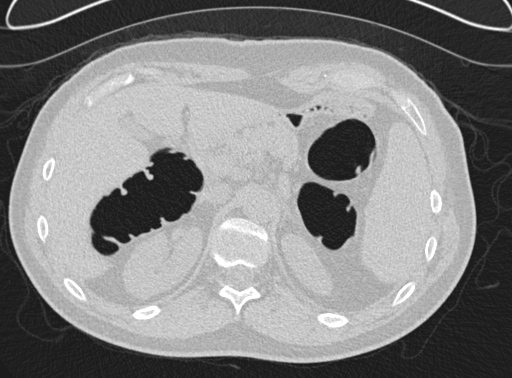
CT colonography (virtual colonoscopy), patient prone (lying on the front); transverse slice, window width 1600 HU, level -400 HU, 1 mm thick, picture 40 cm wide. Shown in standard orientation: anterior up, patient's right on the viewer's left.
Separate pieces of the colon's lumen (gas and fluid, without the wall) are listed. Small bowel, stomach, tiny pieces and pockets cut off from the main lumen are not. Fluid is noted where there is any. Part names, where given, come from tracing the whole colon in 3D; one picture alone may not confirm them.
In pixels: boxes by their left, top, right and bottom edges, outlines as x,y pairs in turn, points as (x, y).
Level: about 16 cm above the top of the iliac crests. Colon lumen: 3 pieces.
Transverse colon running into the right colic (hepatic) flexure, on the patient's right, at outline (166,149,170,154,183,154,182,159,192,161,201,174,200,187,188,191,194,195,189,209,174,220,160,216,160,226,137,235,128,233,129,240,125,242,102,235,117,249,107,254,100,252,92,240,95,231,91,217,96,206,116,189,126,195,123,184,137,173,143,172,152,180,154,175,147,168,154,164,151,159): 3.4 cm wide. Descending colon near the left colic (splenic) flexure, on the patient's left, at (l=298, t=183, r=355, b=248): 3.2 cm wide. Transverse colon near the left colic (splenic) flexure, on the patient's left, at (l=308, t=120, r=374, b=179): 3.7 cm wide.
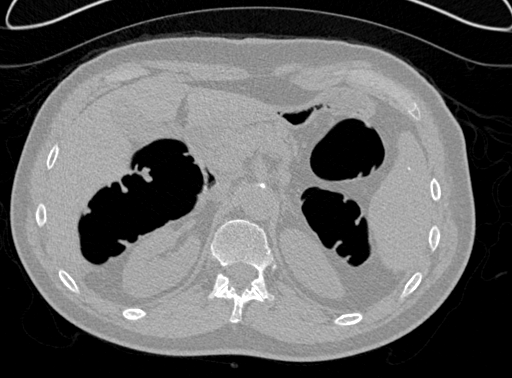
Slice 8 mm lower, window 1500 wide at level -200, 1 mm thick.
3 separate pieces of colon lumen.
Transverse colon running into the right colic (hepatic) flexure, on the patient's right, at outline (164,139,181,142,187,150,182,154,190,156,200,171,202,184,192,208,139,233,132,242,118,238,116,241,124,249,103,262,88,260,81,249,79,222,92,211,89,202,113,183,127,193,122,181,127,175,136,174,150,183,151,169,145,165,139,170,137,162,132,168,133,157,144,147): 3.7 cm wide. Descending colon, on the patient's left, at outline (314,187,340,194,343,203,351,200,358,206,359,214,353,222,357,226,364,218,368,245,368,255,359,264,348,262,352,256,350,254,342,256,337,252,336,249,343,243,341,239,327,247,309,224,302,210,306,200,302,195): 3.2 cm wide. Transverse colon near the left colic (splenic) flexure, on the patient's left, at (l=310, t=119, r=383, b=179): 4.0 cm wide.
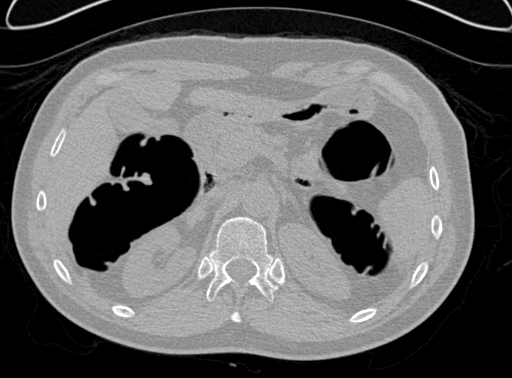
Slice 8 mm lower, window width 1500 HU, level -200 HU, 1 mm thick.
Colon lumen: 3 pieces.
Transverse colon running into the right colic (hepatic) flexure, on the patient's right, at outline (136,134,143,136,138,142,140,147,150,138,157,142,166,135,183,141,196,166,196,193,179,214,131,240,127,250,114,261,105,260,105,269,80,265,69,237,80,204,87,198,95,206,97,201,92,193,106,183,119,184,126,192,130,190,128,182,146,186,153,183,146,171,138,175,135,170,132,175,123,176,125,165,118,175,111,173,121,143): 4.4 cm wide. Descending colon, on the patient's left, at outline (318,196,350,203,352,216,363,210,372,217,369,227,378,226,375,236,378,239,383,234,381,247,385,251,388,249,386,262,380,270,370,274,373,265,368,264,359,272,342,259,332,239,321,231,313,217,311,203): 3.2 cm wide. Transverse colon near the left colic (splenic) flexure, on the patient's left, at (l=322, t=121, r=390, b=180): 4.0 cm wide.